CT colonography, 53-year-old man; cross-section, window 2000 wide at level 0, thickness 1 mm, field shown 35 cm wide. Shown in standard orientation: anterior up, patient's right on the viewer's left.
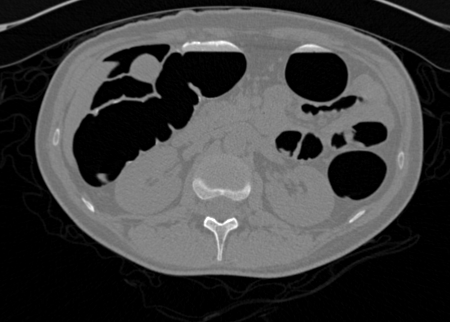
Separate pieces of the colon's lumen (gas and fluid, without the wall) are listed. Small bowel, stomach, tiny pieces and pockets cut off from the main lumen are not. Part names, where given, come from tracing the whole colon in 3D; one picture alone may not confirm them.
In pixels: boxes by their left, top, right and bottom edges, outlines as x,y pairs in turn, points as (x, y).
The fluid lies against the front wall of the bowel, so the patient is prone (lying on the front).
The slice lies about 10 cm above the iliac crests. The open lumen of the colon shows in 3 places.
| Part | Side | Place | Width | Content |
| --- | --- | --- | --- | --- |
| transverse colon running into the right colic (hepatic) flexure | on the patient's right | outline (192,40,233,43,245,60,242,75,216,96,203,95,198,86,188,81,197,102,192,105,186,123,176,128,168,122,169,136,164,140,156,136,153,145,145,150,140,148,113,179,108,179,105,172,97,172,95,176,101,184,87,182,73,150,74,136,83,119,88,114,95,117,100,110,122,101,143,103,154,97,160,99,156,81,165,61,175,49) | 4.5 cm | fluid fills about 5%, contrast-tagged, about 400 HU, up to 13 mm deep, fluid at (l=175, t=40, r=241, b=55) |
| transverse colon | on the patient's left | (l=285, t=44, r=346, b=101) | 4.2 cm | about 10% fluid, contrast-tagged, about 370 HU, up to 8 mm deep, fluid at (l=294, t=44, r=331, b=53) |
| descending colon | on the patient's left | (l=328, t=151, r=385, b=199) | 3.6 cm | gas-filled, no fluid |
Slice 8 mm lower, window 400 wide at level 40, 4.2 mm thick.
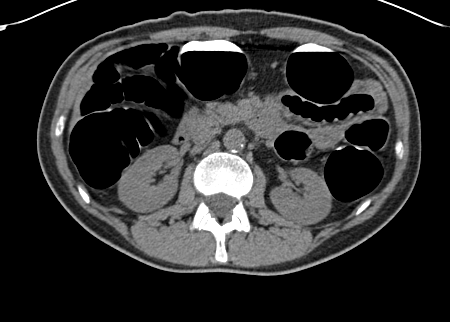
Colon lumen: 4 pieces.
| Part | Side | Place | Width | Content |
| --- | --- | --- | --- | --- |
| right colic (hepatic) flexure running into the ascending colon | on the patient's right | outline (122,110,136,112,150,131,150,137,141,143,133,131,137,145,137,152,133,153,119,131,118,143,128,161,118,170,118,177,113,182,94,186,84,178,71,154,71,135,86,117) | 3.8 cm | gas only |
| transverse colon | near the midline | (l=176, t=40, r=244, b=99) | 4.0 cm | 20% of it is fluid, tagged bright, near 520 HU, up to 11 mm deep, fluid at (l=181, t=40, r=241, b=53) |
| transverse colon | on the patient's left | (l=287, t=44, r=350, b=102) | 4.2 cm | about 10% fluid, tagged bright, near 360 HU, up to 8 mm deep, fluid at (l=294, t=44, r=333, b=53) |
| descending colon | on the patient's left | (l=325, t=147, r=381, b=200) | 3.7 cm | gas only |
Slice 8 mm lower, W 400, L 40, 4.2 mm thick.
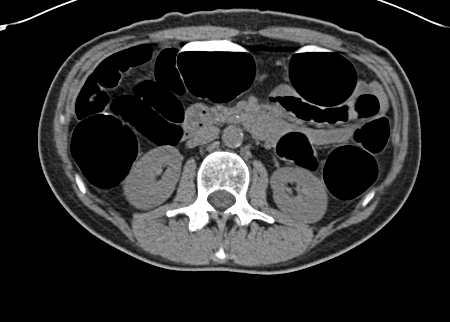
Colon lumen: 4 pieces.
| Part | Side | Place | Width | Content |
| --- | --- | --- | --- | --- |
| ascending colon near the right colic (hepatic) flexure | on the patient's right | (l=72, t=115, r=136, b=187) | 4.2 cm | filled with gas |
| transverse colon | near the midline | (l=178, t=40, r=253, b=101) | 4.3 cm | about 20% fluid, tagged bright, near 510 HU, up to 10 mm deep, fluid at (l=180, t=40, r=244, b=52) |
| transverse colon | on the patient's left | (l=290, t=46, r=355, b=104) | 4.1 cm | fluid fills about 5%, tagged (270 HU), up to 6 mm deep, fluid at (l=298, t=46, r=329, b=53) |
| descending colon | on the patient's left | (l=324, t=147, r=376, b=198) | 3.7 cm | gas-filled, no fluid |